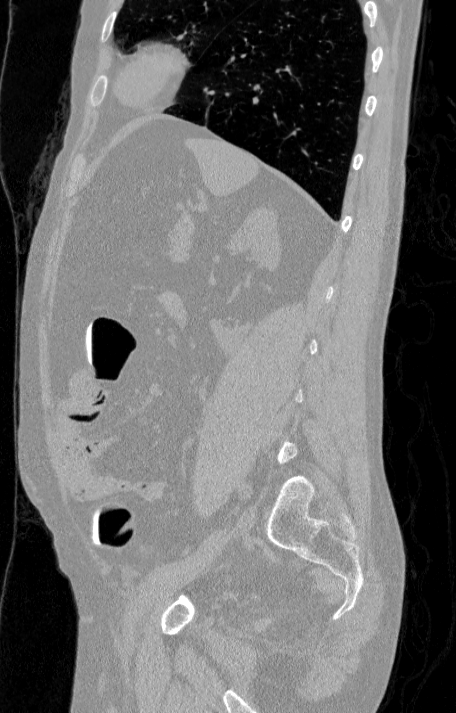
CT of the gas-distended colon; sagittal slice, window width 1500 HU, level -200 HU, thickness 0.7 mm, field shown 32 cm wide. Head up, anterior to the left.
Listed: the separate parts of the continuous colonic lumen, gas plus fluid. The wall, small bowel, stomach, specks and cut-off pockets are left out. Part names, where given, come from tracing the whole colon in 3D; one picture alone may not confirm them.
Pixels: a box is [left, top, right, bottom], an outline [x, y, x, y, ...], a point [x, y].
The fluid lies against the front wall of the bowel, so the patient is prone (lying on the front).
The plane lies 6 cm left of the midline. Colon lumen: 2 pieces.
1. Transverse colon: [86, 318, 134, 378]; 3.1 cm wide; 10% of it is fluid, tagged bright, near 750 HU, up to 6 mm deep, fluid at [86, 323, 93, 365].
2. Sigmoid colon: [93, 508, 131, 545]; 1.8 cm wide; fluid fills about 20%, tagged bright, near 700 HU, up to 6 mm deep, fluid at [93, 509, 101, 545].